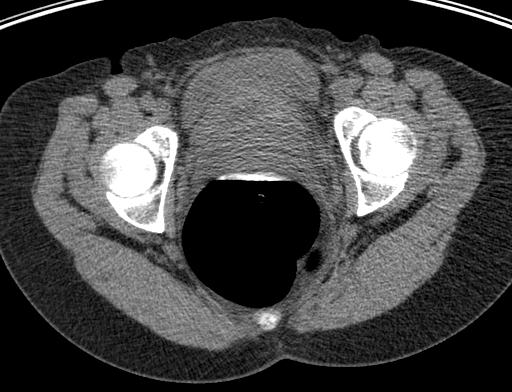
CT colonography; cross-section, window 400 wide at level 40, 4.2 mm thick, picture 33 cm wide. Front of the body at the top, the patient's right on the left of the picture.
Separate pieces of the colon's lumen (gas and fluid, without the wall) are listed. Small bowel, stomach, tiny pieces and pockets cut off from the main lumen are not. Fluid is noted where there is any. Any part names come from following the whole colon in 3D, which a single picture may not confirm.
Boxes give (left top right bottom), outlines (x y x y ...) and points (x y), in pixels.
Position: prone (face down), as the fluid layers on the front side.
The slice lies about 12 cm below the iliac crests. The open lumen of the colon shows in one place.
1. Rectum, near the midline: (184 170 316 303); 6.5 cm wide; about 5% fluid, about 190 HU, up to 9 mm deep, fluid at (214 170 291 183).